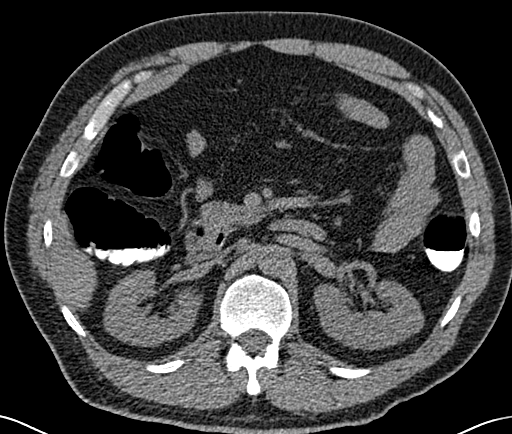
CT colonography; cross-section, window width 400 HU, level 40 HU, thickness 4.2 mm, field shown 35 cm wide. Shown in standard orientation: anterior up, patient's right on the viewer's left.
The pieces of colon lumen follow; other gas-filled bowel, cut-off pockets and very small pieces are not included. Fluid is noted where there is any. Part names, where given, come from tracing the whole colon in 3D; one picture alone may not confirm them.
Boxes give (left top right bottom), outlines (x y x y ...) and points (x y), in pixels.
Position: supine, as the fluid layers on the back side.
Level: about 12 cm above the top of the iliac crests. 3 separate pieces of colon lumen.
Ascending colon near the hepatic flexure, on the patient's right, at outline (80 189 96 190 111 204 124 204 138 218 142 216 146 224 149 219 154 221 157 224 154 244 160 242 163 233 163 243 168 247 161 255 130 264 99 258 96 249 100 245 91 238 81 242 67 210 69 199): 3.5 cm wide, 20% of it is fluid, tagged (470 HU), up to 16 mm deep, fluid at (96 242 168 264). Transverse colon near the hepatic flexure, on the patient's right, at outline (116 125 125 127 134 134 139 143 138 155 147 151 159 156 168 177 165 191 150 195 139 193 107 172 108 168 103 163 103 148 109 131): 2.7 cm wide. Descending colon, on the patient's left, at (426 226 462 270): 2.0 cm wide, 50% of it is fluid, contrast-tagged, about 1000 HU, up to 17 mm deep, fluid at (427 246 462 270).